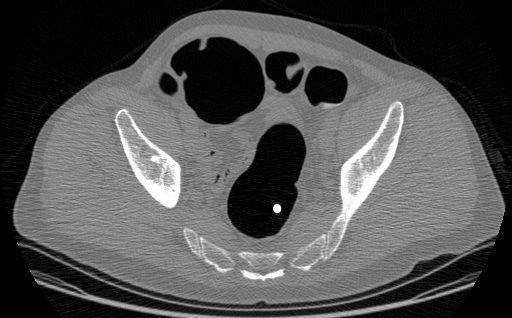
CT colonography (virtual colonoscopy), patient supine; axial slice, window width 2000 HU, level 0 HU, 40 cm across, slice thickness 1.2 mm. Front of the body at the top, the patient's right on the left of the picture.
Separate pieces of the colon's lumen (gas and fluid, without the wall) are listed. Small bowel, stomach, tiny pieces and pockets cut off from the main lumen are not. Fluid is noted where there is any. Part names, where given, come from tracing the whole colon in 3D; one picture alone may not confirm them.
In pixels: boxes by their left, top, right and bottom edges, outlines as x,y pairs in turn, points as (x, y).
Height: about 10 cm below the iliac crests. Colon lumen: 5 pieces.
1. Cecum near the ascending colon, on the patient's right: (l=160, t=74, r=176, b=93); 1.1 cm wide.
2. Cecum, on the patient's right: (l=171, t=38, r=264, b=123); 5.8 cm wide.
3. Rectum near the sigmoid colon, near the midline: outline (282,124,294,127,304,142,304,157,293,182,296,197,277,232,255,237,233,224,228,199,236,180,252,164,262,136); 4.8 cm wide; gas, with bright residue at its wall.
4. Sigmoid colon, near the midline: outline (278,52,293,53,298,58,296,62,285,66,285,76,289,81,302,70,302,74,297,85,286,92,277,89,276,82,269,77,266,72,267,57,270,54); 1.6 cm wide.
5. Sigmoid colon, on the patient's left: (l=305, t=67, r=346, b=108); 3.0 cm wide; fluid fills about 10%, contrast-tagged, about 270 HU, up to 6 mm deep, fluid at (l=319, t=101, r=339, b=108).